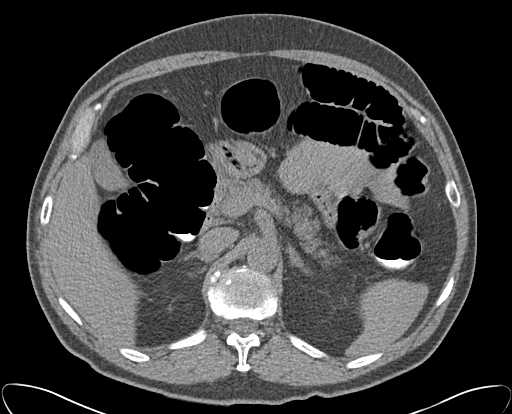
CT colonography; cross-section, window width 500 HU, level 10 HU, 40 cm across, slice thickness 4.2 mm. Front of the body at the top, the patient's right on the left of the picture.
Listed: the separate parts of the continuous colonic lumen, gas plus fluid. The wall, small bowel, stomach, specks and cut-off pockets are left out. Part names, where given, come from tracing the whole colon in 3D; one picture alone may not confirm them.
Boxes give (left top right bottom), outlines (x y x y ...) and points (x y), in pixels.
Position: supine, as the fluid layers on the posterior side.
The slice lies about 13 cm above the top of the iliac crests. Colon lumen: 3 pieces.
1. Transverse colon running into the hepatic flexure, on the patient's right: outline (144 95 173 106 177 120 169 128 186 128 196 136 203 151 196 161 208 163 215 183 210 202 195 206 204 214 195 236 184 241 167 229 177 251 168 259 153 253 156 268 139 271 118 255 99 219 111 201 115 215 122 216 118 199 129 198 134 188 148 204 139 185 160 186 150 177 133 179 134 163 122 165 116 157 121 148 111 149 108 141 109 123); 4.2 cm wide; under 5% fluid, tagged bright, near 390 HU, up to 8 mm deep, fluid at (175 232 195 241).
2. Transverse colon, near the midline: (223 80 278 131); 3.7 cm wide; gas only.
3. Descending colon, on the patient's left: outline (395 214 401 214 407 218 409 239 416 241 419 246 418 253 412 257 411 261 398 267 386 265 377 258 375 252 376 246 383 238 383 235 392 227 391 220); 2.7 cm wide; fluid fills about 15%, contrast-tagged, about 410 HU, up to 9 mm deep, fluid at (377 256 411 267).